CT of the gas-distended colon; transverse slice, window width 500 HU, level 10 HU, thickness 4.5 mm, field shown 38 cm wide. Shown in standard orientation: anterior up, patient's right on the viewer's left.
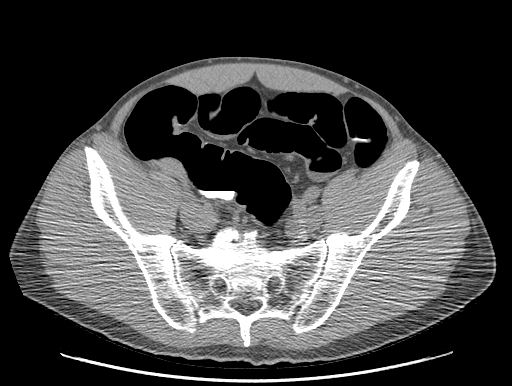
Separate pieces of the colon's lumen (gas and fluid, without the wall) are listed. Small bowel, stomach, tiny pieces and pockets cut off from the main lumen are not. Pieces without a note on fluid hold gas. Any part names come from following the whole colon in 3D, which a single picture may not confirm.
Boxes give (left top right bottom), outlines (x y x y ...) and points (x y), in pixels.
Position: supine (face up), as the fluid layers on the back side.
Height: about 7 cm below the iliac crests. Colon lumen: 2 pieces.
1. Sigmoid colon, on the patient's right: outline (171 86 195 97 195 107 185 122 176 113 170 115 169 133 173 137 190 134 198 139 201 150 207 145 221 148 220 163 228 151 230 155 237 152 277 168 289 188 289 199 272 219 259 218 249 211 247 203 237 200 239 193 234 189 228 198 203 193 191 171 176 156 141 158 132 150 125 127 137 104 149 93); 3.4 cm wide; a little fluid, tagged bright, near 890 HU, up to 7 mm deep, fluid at (202 189 232 198).
2. Sigmoid colon, on the patient's left: outline (353 98 359 99 368 105 378 115 385 129 384 142 378 154 366 165 358 162 356 148 359 144 372 144 375 141 369 135 362 137 357 132 351 133 346 117 346 106); 2.1 cm wide.
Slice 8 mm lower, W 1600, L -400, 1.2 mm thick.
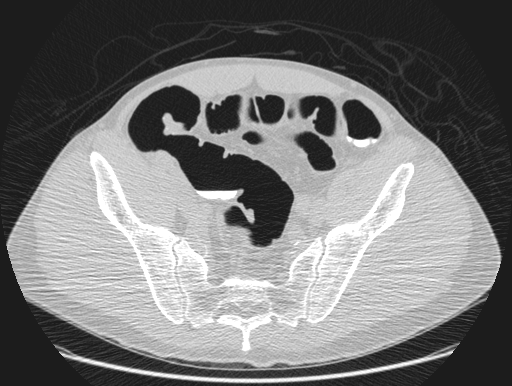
The open lumen of the colon shows in 3 places.
1. Sigmoid colon near the rectum, on the patient's right: outline (172 86 195 95 199 112 187 129 184 122 165 111 160 119 163 135 192 136 199 147 205 142 222 147 223 159 234 154 256 160 274 171 290 189 293 198 282 230 266 245 254 244 250 236 253 232 246 225 227 222 230 221 226 213 232 207 239 208 251 225 255 222 254 210 238 201 244 192 242 187 227 198 204 196 174 155 162 148 141 150 133 141 129 123 137 107 151 94); 3.0 cm wide; under 5% fluid, tagged (820 HU), up to 7 mm deep, fluid at (198 190 235 198).
2. Sigmoid colon, near the midline: (256 95 283 122); 1.7 cm wide.
3. Sigmoid colon, on the patient's left: (343 100 380 146); 2.3 cm wide; fluid fills about 15%, tagged bright, near 770 HU, up to 8 mm deep, fluid at (347 136 377 146).
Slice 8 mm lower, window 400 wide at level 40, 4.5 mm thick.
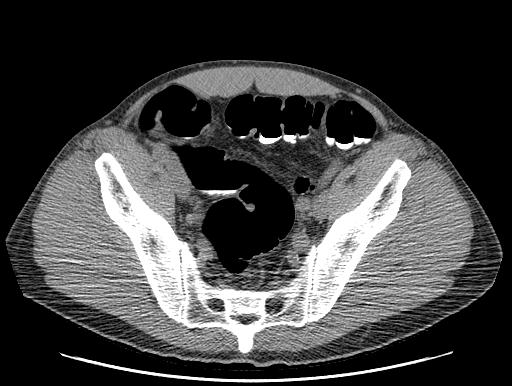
5 separate pieces of colon lumen.
1. Sigmoid colon, on the patient's right: outline (171 87 181 88 192 96 193 101 188 107 192 114 197 113 201 103 208 107 208 120 196 134 183 135 170 131 164 122 165 112 160 107 154 109 149 119 150 123 143 120 147 105); 2.1 cm wide.
2. Sigmoid colon near the rectum, across the midline: outline (205 151 221 153 223 163 256 171 279 187 292 206 293 217 287 232 277 236 276 244 266 250 249 258 242 254 235 257 243 263 238 266 223 259 226 257 208 235 206 224 211 208 227 200 239 202 247 213 253 214 257 205 241 196 253 181 243 181 226 192 209 192 210 187 200 187 193 181 184 157 195 157); 3.4 cm wide.
3. Sigmoid colon, near the midline: (226 95 311 143); 2.3 cm wide; fluid fills about 10%, tagged (890 HU), fluid at (260 132 298 143).
4. Sigmoid colon, on the patient's left: (313 105 321 125); 0.6 cm wide.
5. Sigmoid colon, on the patient's left: (327 102 374 148); 2.3 cm wide; fluid fills about 20%, tagged bright, near 600 HU, fluid at (327 133 370 148).